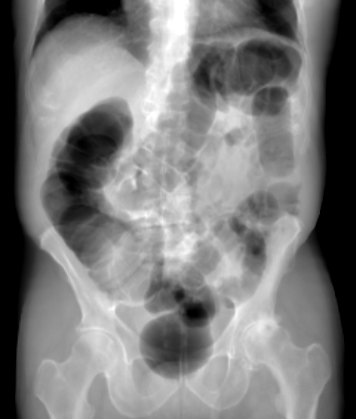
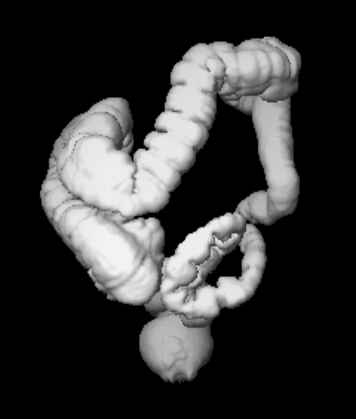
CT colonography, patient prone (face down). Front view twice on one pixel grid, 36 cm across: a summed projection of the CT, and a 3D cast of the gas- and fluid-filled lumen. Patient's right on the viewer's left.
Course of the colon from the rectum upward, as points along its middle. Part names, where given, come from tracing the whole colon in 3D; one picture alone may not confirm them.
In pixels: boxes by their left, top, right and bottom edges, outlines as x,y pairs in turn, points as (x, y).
Rectum: (167, 373) -> (166, 346) -> (180, 314) -> (169, 300).
Rectosigmoid region: (169, 300) -> (162, 282) -> (176, 269).
Sigmoid colon: (176, 269) -> (197, 295) -> (199, 314) -> (185, 287) -> (207, 257) -> (234, 228) -> (220, 226) -> (195, 253) -> (173, 284) -> (188, 309) -> (223, 296) -> (254, 278) -> (255, 258).
Junction of the sigmoid and descending colon: (255, 258) -> (251, 241) -> (240, 215) -> (255, 205).
Descending colon: (255, 205) -> (277, 210) -> (287, 177) -> (275, 145) -> (269, 111) -> (272, 97) -> (256, 104) -> (228, 84) -> (246, 66).
Splenic flexure: (246, 66) -> (278, 63) -> (279, 70) -> (262, 70).
Transverse colon: (262, 70) -> (223, 69) -> (195, 79) -> (192, 118) -> (173, 151) -> (155, 186) -> (125, 198) -> (90, 183) -> (88, 155) -> (105, 131).
Right colic (hepatic) flexure: (105, 131) -> (108, 131) -> (87, 146).
Ascending colon: (87, 146) -> (72, 181) -> (71, 203) -> (86, 223) -> (108, 239).
Cecum-ascending junction: (108, 239) -> (133, 266).
Cecum: (133, 266) -> (141, 291) -> (143, 286).
The colon measures 185 cm along its middle. Lumen volume: 2,190 mL gas, 260 mL fluid. The largest share of the fluid, 100 mL, is in the transverse colon. Widest in the rectum, 5.0 cm. The splenic flexure is 14 cm and the hepatic flexure 7 cm above the iliac crests.